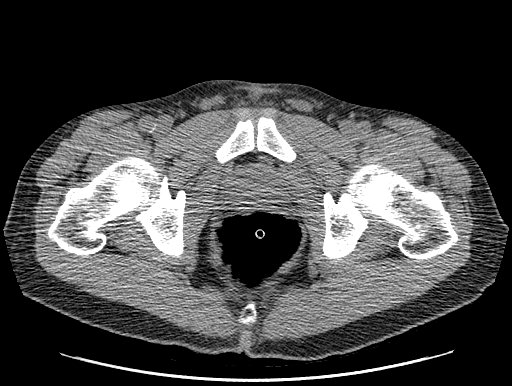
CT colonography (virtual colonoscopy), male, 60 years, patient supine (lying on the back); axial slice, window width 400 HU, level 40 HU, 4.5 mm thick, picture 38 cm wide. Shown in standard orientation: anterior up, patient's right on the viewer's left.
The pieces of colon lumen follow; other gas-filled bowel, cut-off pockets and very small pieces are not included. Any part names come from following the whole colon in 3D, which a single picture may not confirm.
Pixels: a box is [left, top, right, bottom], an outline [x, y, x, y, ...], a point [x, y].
Height: about 16 cm below the iliac crests. Colon lumen: one piece.
Rectum, near the midline, at [223, 214, 298, 278]: 3.7 cm wide, no fluid.